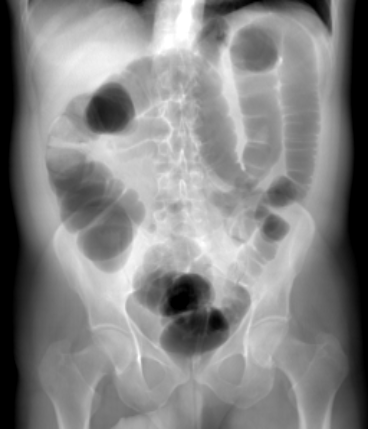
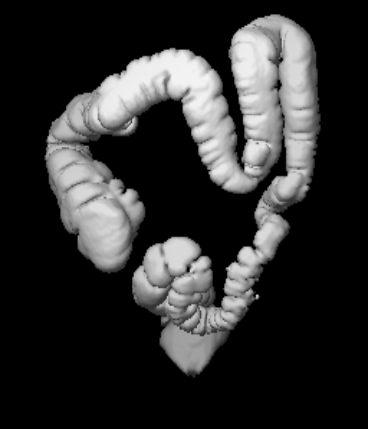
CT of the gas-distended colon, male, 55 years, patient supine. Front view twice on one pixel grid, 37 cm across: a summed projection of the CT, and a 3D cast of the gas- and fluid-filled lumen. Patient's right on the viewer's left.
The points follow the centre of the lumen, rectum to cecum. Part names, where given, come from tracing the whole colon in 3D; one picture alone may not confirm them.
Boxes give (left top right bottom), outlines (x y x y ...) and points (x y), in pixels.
Rectum: (186 367) -> (185 338) -> (183 318) -> (177 303).
Upper rectum or lowest sigmoid colon: (177 303) -> (191 289) -> (175 292).
Sigmoid colon: (175 292) -> (148 291) -> (156 274) -> (185 256) -> (189 285) -> (178 310) -> (202 320) -> (224 321) -> (240 294) -> (254 262) -> (272 231) -> (274 229).
Sigmoid-descending junction: (274 229) -> (268 206) -> (283 195) -> (292 188).
Descending colon: (292 188) -> (302 153) -> (302 116) -> (299 76) -> (298 55).
Left colic (splenic) flexure: (298 55) -> (268 41) -> (257 45).
Transverse colon: (257 45) -> (252 55) -> (259 94) -> (266 129) -> (258 166) -> (228 169) -> (217 138) -> (204 102) -> (182 71) -> (146 80) -> (116 106) -> (111 114) -> (114 108).
Right colic (hepatic) flexure: (114 108) -> (94 114) -> (64 133).
Ascending colon: (64 133) -> (67 164) -> (69 172).
Cecum-ascending junction: (69 172) -> (83 193).
Cecum: (83 193) -> (103 218) -> (107 227).
The colon measures 162 cm along its middle. It holds 1,830 mL of gas and 50 mL of fluid. Most fluid lies in the ascending colon (40 mL). Widest in the cecum, 5.0 cm. Above the top of the iliac crests, the splenic flexure rises 15 cm and the hepatic flexure 8 cm.